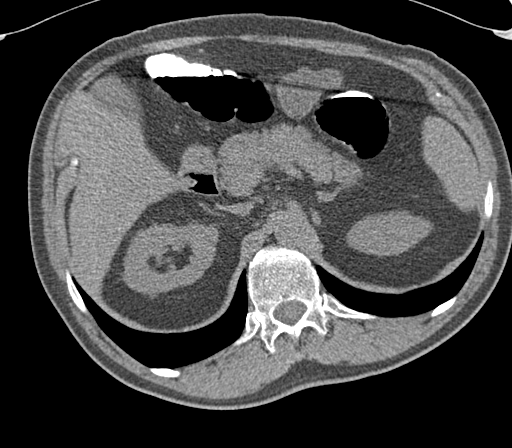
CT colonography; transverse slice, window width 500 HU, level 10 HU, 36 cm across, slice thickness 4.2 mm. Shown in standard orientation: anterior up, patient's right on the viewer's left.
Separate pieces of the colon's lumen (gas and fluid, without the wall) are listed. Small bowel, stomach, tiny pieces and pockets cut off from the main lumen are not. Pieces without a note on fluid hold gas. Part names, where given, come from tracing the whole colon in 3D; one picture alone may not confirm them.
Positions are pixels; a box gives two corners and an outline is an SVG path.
Patient prone (lying on the front): fluid settles along the anterior wall.
Height: about 14 cm above the iliac crests. 2 separate pieces of colon lumen.
1. Loop of colon, on the patient's right: outline M161 54L180 58L188 64L232 72L234 81L246 80L260 85L271 107L269 114L261 119H245L238 115L240 107L236 105L226 119L208 117L187 99H178L164 87V80L159 83L153 76V57Z; 3.2 cm wide; 25% of it is fluid, contrast-tagged, about 930 HU, up to 19 mm deep, fluid at x1=153 y1=54 x2=233 y2=79.
2. Loop of colon, on the patient's left: x1=318 y1=92 x2=386 y2=155; 3.5 cm wide; 5% of it is fluid, tagged bright, near 820 HU, up to 6 mm deep, fluid at x1=334 y1=92 x2=370 y2=99.